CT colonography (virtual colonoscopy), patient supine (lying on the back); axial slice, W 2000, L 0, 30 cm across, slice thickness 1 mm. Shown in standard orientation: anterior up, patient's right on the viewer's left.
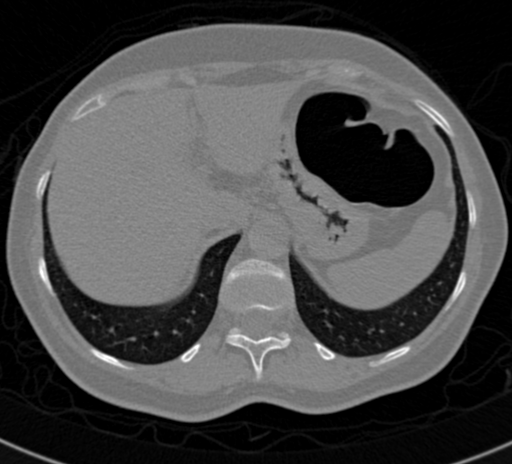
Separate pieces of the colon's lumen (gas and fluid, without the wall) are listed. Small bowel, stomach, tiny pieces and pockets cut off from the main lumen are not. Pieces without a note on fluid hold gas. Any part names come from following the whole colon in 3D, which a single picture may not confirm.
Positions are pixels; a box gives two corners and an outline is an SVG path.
The slice lies about 15 cm above the iliac crests. Colon lumen: one piece.
1. Splenic flexure running into the transverse colon, on the patient's left: x1=296 y1=93 x2=432 y2=206; 3.9 cm wide.
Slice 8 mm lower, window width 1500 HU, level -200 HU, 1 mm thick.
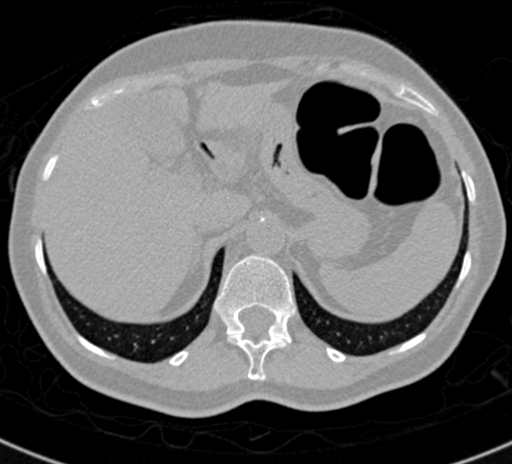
The open lumen of the colon shows in 2 places.
1. Splenic flexure running into the transverse colon, on the patient's left: x1=297 y1=82 x2=379 y2=198; 2.9 cm wide.
2. Splenic flexure, on the patient's left: x1=375 y1=124 x2=439 y2=204; 3.4 cm wide.
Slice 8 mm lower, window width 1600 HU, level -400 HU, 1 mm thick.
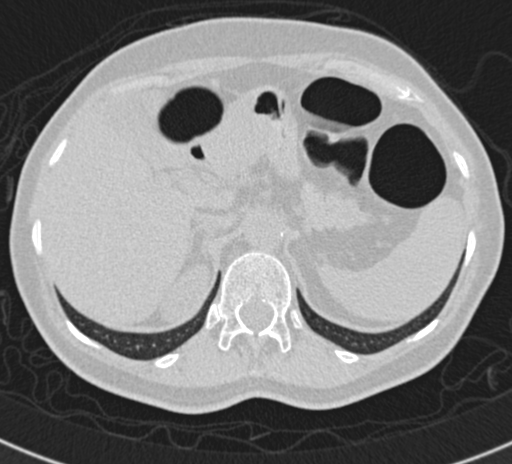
4 separate pieces of colon lumen.
1. Transverse colon near the hepatic flexure, on the patient's right: x1=159 y1=88 x2=222 y2=141; 2.7 cm wide.
2. Transverse colon near the splenic flexure, on the patient's left: x1=301 y1=78 x2=380 y2=125; 2.4 cm wide.
3. Splenic flexure, on the patient's left: outline M309 135L323 139L328 145L364 141L366 151L360 176L351 181L350 175L352 171L336 160L324 162L313 158L308 153L307 145L305 144V139Z; 1.6 cm wide.
4. Descending colon near the splenic flexure, on the patient's left: x1=369 y1=124 x2=445 y2=207; 4.1 cm wide.